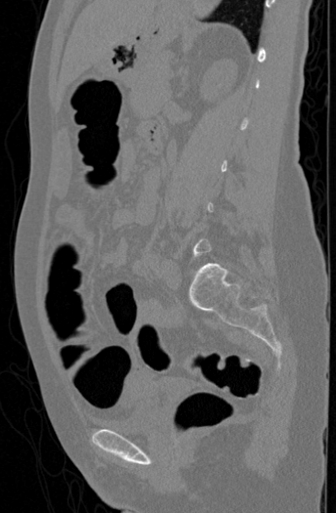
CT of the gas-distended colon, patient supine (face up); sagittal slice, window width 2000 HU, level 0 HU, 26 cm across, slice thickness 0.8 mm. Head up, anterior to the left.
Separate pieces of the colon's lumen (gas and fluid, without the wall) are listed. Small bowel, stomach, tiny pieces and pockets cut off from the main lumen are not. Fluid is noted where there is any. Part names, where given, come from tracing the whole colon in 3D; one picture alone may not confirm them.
Boxes give (left top right bottom), outlines (x y x y ...) and points (x y), in pixels.
The plane lies 3 cm left of the midline. The open lumen of the colon shows in 7 places.
| Part | Place | Width |
| --- | --- | --- |
| transverse colon | (46 246 83 339) | 2.7 cm |
| transverse colon | outline (66 346 80 346 83 348 83 350 67 368 64 365 64 361 61 354 62 349) | 1.2 cm |
| transverse colon near the splenic flexure | (71 81 120 184) | 3.4 cm |
| transverse colon | (74 346 130 408) | 3.5 cm |
| sigmoid colon | outline (145 326 154 330 158 347 167 355 169 361 165 368 160 370 154 369 146 363 142 356 138 337 141 329) | 1.5 cm |
| rectum | (175 393 231 428) | 2.6 cm |
| sigmoid colon | outline (212 354 219 357 215 366 219 371 226 367 226 359 230 356 238 358 241 368 245 369 251 365 256 366 259 370 256 391 249 392 244 396 236 395 228 385 220 387 208 379 202 368 196 364 196 359 199 357 205 358) | 2.0 cm |